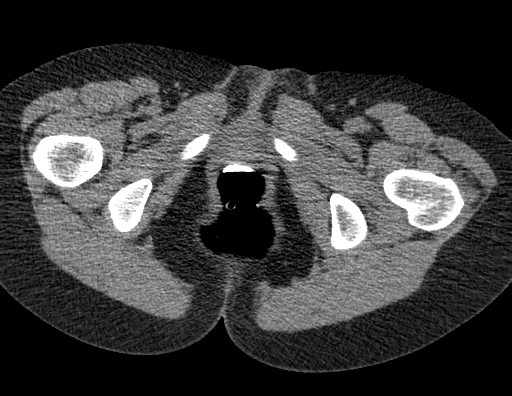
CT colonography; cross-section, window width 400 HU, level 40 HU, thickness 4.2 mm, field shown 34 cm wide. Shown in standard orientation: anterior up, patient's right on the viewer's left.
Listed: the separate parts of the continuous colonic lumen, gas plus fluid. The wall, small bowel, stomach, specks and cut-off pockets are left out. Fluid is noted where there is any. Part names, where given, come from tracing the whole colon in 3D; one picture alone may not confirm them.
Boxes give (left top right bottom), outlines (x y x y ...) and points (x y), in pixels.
Patient prone: fluid settles along the anterior wall.
Level: about 17 cm below the iliac crests. The open lumen of the colon shows in one place.
Rectum, near the midline, at outline (233 164 255 170 262 181 260 191 255 195 252 205 247 208 253 216 263 221 263 226 266 228 266 237 259 246 246 247 233 239 232 235 236 233 232 231 235 227 231 222 234 220 233 213 237 211 235 210 237 201 233 197 224 200 219 182 224 175 224 169): 2.3 cm wide, fluid fills about 10%, tagged bright, near 730 HU, up to 7 mm deep, fluid at (223 164 255 174).
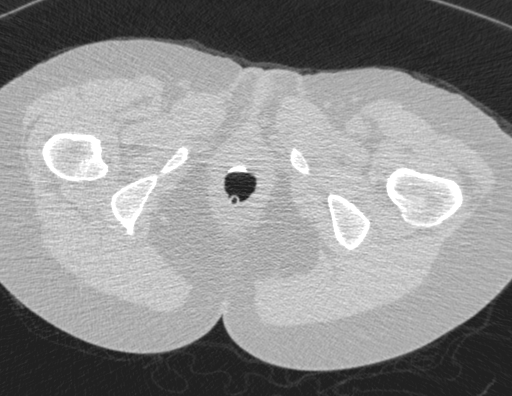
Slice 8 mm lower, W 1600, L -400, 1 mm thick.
The open lumen of the colon shows in one place.
Rectum, near the midline, at outline (235 165 243 165 248 171 249 176 254 178 253 181 255 183 253 186 253 190 246 195 247 197 241 200 236 193 229 194 226 190 226 188 228 187 225 184 226 178 229 175 228 171): 1.6 cm wide, 20% of it is fluid, tagged (580 HU), up to 7 mm deep, fluid at (228 165 248 174).